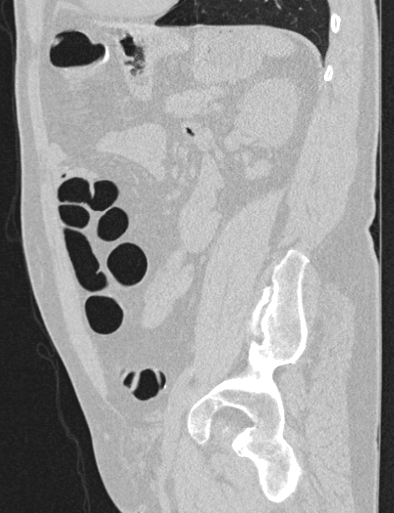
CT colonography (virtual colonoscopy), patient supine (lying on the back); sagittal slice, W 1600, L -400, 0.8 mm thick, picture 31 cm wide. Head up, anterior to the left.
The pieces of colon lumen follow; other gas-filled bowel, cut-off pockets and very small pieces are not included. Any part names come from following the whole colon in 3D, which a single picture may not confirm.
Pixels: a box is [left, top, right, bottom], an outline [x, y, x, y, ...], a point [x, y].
The plane lies 5 cm left of the midline. Colon lumen: 4 pieces.
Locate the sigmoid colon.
[85, 296, 122, 333], 2.6 cm wide, filled with gas; [108, 243, 146, 284], 2.8 cm wide, filled with gas; [134, 370, 158, 399], 1.5 cm wide, filled with gas.
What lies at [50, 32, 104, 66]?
Transverse colon, 2.5 cm wide, gas-filled; some tagged residue lies along the wall.